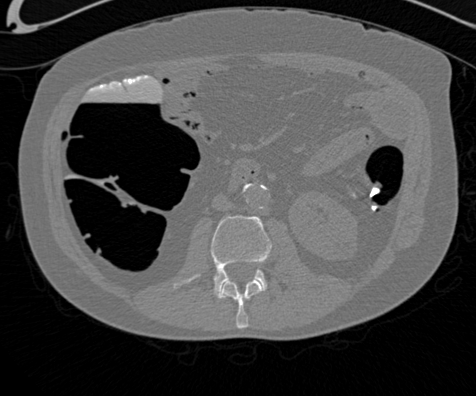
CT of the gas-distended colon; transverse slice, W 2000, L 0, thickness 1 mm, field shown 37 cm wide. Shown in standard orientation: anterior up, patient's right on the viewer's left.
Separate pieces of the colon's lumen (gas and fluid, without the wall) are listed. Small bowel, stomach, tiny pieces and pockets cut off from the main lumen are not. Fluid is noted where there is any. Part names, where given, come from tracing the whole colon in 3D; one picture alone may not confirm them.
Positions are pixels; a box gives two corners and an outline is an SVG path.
Patient prone (face down): fluid settles along the front wall.
Height: about 5 cm above the iliac crests. Colon lumen: 3 pieces.
| Part | Side | Place | Width | Content |
| --- | --- | --- | --- | --- |
| colonic loop | on the patient's right | outline M72 179L84 180L112 194L123 208L136 206L143 214L149 211L165 219L155 249L157 254L149 265L140 270L121 268L104 257L99 246L95 251L91 248L85 240L91 234H82L70 205L73 200L66 193L64 183Z | 4.5 cm | gas, with bright residue at its wall |
| colonic loop | on the patient's right | x1=67 y1=74 x2=199 y2=209 | 6.3 cm | fluid fills about 15%, tagged bright, near 270 HU, up to 25 mm deep, fluid at x1=79 y1=74 x2=162 y2=105 |
| colonic loop | on the patient's left | x1=366 y1=146 x2=402 y2=204 | 2.6 cm | gas, with bright residue at its wall |